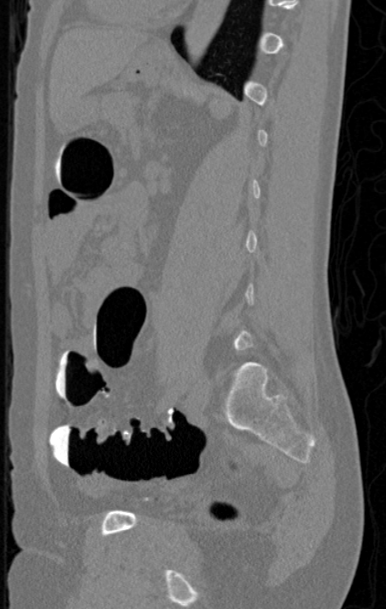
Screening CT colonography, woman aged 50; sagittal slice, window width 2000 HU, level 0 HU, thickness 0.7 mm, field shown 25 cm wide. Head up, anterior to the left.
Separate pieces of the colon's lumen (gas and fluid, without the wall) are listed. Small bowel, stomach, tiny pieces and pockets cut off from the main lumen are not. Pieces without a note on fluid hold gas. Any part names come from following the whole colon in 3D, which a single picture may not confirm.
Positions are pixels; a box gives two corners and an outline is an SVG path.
The fluid lies against the front wall of the bowel, so the patient is prone.
The plane lies 3 cm left of the midline. The open lumen of the colon shows in 5 places.
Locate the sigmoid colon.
Outline M175 411L204 436L194 472L171 478L162 474L129 480L110 476L96 467L81 474L54 455L51 435L63 425L77 429L81 440L93 429L97 445L119 432L128 446L135 427L131 421L136 419L146 438L151 437V429L155 428L170 441L172 436L167 428L172 432L176 426Z, 2.7 cm wide, about 10% fluid, contrast-tagged, about 1020 HU, up to 15 mm deep, fluid at x1=50 y1=425 x2=72 y2=467; outline M66 351L83 357V365L86 371L90 374L99 373L105 383L83 404L76 405L71 401L65 403L56 389L61 357Z, 2.4 cm wide, 25% of it is fluid, tagged bright, near 810 HU, up to 10 mm deep, fluid at x1=56 y1=351 x2=70 y2=403; x1=93 y1=287 x2=145 y2=366, 2.9 cm wide, a trace of fluid.
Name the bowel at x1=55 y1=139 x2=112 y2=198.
Transverse colon, 3.5 cm wide, about 10% fluid, tagged (470 HU), up to 8 mm deep, fluid at x1=55 y1=146 x2=66 y2=181.
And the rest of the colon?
Rectum, x1=211 y1=503 x2=235 y2=519, 0.9 cm wide.